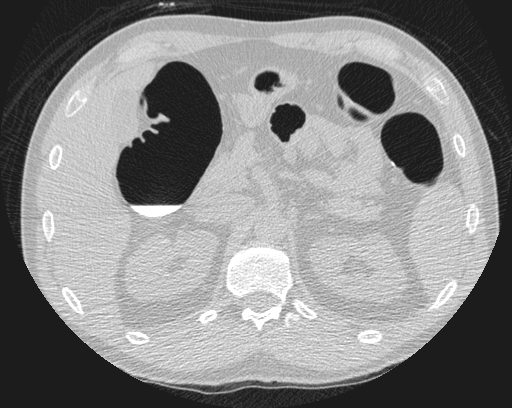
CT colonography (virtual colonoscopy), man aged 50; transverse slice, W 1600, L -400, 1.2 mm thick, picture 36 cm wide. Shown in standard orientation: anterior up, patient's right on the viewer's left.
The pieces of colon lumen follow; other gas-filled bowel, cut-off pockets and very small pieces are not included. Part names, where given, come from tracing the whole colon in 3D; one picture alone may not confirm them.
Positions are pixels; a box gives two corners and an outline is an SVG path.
The fluid lies against the posterior wall of the bowel, so the patient is supine.
Height: about 13 cm above the top of the iliac crests. The open lumen of the colon shows in 3 places.
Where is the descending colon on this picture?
On the patient's left, x1=381 y1=113 x2=442 y2=182, 3.7 cm wide, no fluid.
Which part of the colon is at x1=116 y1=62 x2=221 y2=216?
Transverse colon running into the right colic (hepatic) flexure, 5.1 cm wide, fluid fills about 5%, contrast-tagged, about 1720 HU, up to 10 mm deep, fluid at x1=132 y1=203 x2=179 y2=216.
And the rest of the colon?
Transverse colon, on the patient's left, x1=338 y1=62 x2=394 y2=112, 2.9 cm wide, gas only.